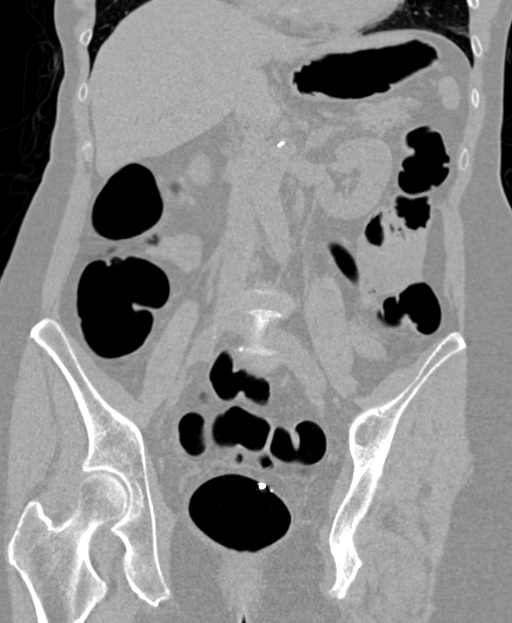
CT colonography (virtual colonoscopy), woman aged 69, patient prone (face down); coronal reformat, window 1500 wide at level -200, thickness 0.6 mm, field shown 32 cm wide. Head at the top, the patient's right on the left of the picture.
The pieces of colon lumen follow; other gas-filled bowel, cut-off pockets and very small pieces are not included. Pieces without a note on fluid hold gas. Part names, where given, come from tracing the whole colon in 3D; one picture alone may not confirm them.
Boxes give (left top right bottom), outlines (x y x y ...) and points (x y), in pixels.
The open lumen of the colon shows in 9 places.
| Part | Side | Place | Width | Content |
| --- | --- | --- | --- | --- |
| ascending colon | on the patient's right | (78 257 168 357) | 3.5 cm | gas |
| right colic (hepatic) flexure | on the patient's right | (93 164 161 238) | 3.8 cm | gas |
| sigmoid colon | on the patient's right | (179 413 202 454) | 1.4 cm | gas |
| rectum | near the midline | (189 475 289 550) | 4.2 cm | gas, with bright residue at its wall |
| sigmoid colon | near the midline | outline (222 353 226 354 230 359 233 374 242 371 247 377 266 382 268 386 266 399 257 401 246 396 243 389 239 389 233 397 223 398 219 396 214 388 210 374 215 362) | 1.5 cm | gas |
| sigmoid colon | near the midline | (213 407 268 448) | 2.1 cm | gas |
| sigmoid colon | on the patient's left | (271 422 325 463) | 1.6 cm | gas |
| descending colon near the sigmoid colon | on the patient's left | outline (422 283 431 290 439 307 440 314 436 328 430 333 421 332 417 322 411 318 408 312 404 312 397 323 388 323 384 318 386 299 394 298 394 301 398 303 400 294 410 285) | 2.0 cm | gas |
| descending colon near the splenic flexure | on the patient's left | (399 127 448 192) | 2.1 cm | gas |